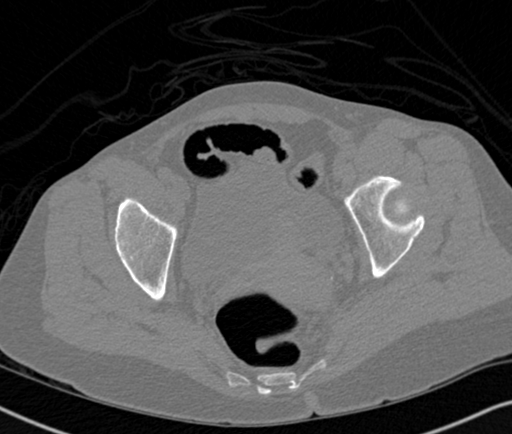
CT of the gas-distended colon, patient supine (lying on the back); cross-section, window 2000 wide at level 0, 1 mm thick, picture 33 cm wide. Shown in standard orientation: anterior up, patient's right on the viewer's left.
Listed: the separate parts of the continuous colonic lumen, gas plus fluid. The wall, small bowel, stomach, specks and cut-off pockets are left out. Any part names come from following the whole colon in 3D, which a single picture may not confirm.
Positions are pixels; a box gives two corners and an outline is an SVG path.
Height: about 11 cm below the top of the iliac crests. The open lumen of the colon shows in one place.
| Part | Side | Place | Width | Content |
| --- | --- | --- | --- | --- |
| colonic loop | near the midline | x1=216 y1=295 x2=298 y2=365 | 2.9 cm | gas only |